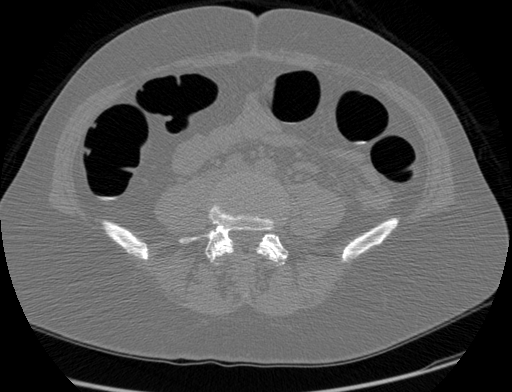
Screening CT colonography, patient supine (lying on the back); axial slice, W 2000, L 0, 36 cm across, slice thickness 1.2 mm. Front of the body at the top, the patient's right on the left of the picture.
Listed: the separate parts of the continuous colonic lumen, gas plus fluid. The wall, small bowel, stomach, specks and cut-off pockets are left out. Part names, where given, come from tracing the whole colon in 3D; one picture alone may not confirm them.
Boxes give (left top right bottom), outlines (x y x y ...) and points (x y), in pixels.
The slice lies at the top of the iliac crests. 5 separate pieces of colon lumen.
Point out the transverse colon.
On the patient's right, outline (192 74 210 80 216 86 215 97 208 105 189 113 185 118 185 126 172 132 168 130 166 122 171 121 173 116 148 111 137 101 137 93 144 90 143 86 148 81 172 76 179 86 181 76), 2.5 cm wide, gas only; on the patient's left, (272 71 319 121), 3.1 cm wide, filled with gas; on the patient's left, (336 91 387 144), 3.2 cm wide, under 5% fluid, contrast-tagged, about 410 HU, up to 4 mm deep, fluid at (355 140 365 144).
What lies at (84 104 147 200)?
Ascending colon, 3.4 cm wide, a little fluid, tagged (380 HU), up to 5 mm deep, fluid at (98 194 116 200).
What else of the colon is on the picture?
Descending colon near the sigmoid colon, on the patient's left, (371 136 414 181), 2.5 cm wide, gas only.
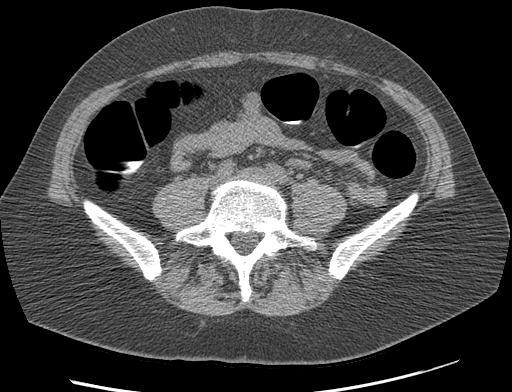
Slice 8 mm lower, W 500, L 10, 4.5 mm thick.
Colon lumen: 6 pieces.
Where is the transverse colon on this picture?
On the patient's right, (153 84 178 105), 1.3 cm wide, filled with gas; on the patient's left, (262 76 317 120), 2.9 cm wide, gas, with bright residue at its wall; on the patient's left, (327 91 383 144), 2.1 cm wide, gas-filled, no fluid.
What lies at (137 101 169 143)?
Ascending colon near the cecum, 1.9 cm wide, no fluid.
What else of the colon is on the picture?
Ascending colon, on the patient's right, (85 103 144 169), 3.3 cm wide, 5% of it is fluid, tagged (370 HU), up to 8 mm deep, fluid at (123 159 141 169).
Sigmoid-descending junction, on the patient's left, (373 132 414 176), 2.7 cm wide, gas only.
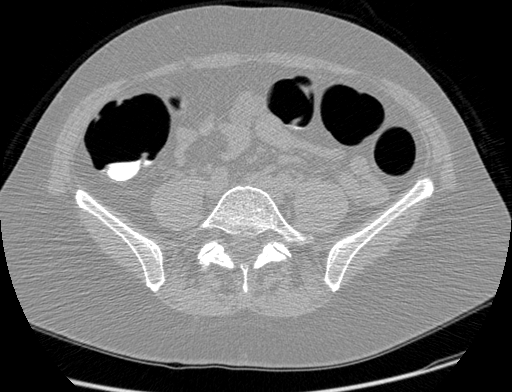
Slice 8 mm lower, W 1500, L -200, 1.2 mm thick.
Colon lumen: 4 pieces.
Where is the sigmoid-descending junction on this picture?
On the patient's left, (375 128 414 174), 2.8 cm wide, gas only.
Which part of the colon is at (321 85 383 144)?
Transverse colon, 3.4 cm wide, gas only.
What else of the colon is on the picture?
Ascending colon near the cecum, on the patient's right, (85 94 169 180), 4.5 cm wide, 10% of it is fluid, tagged bright, near 760 HU, up to 15 mm deep, fluid at (108 159 151 180).
Transverse colon, on the patient's left, (269 77 312 125), 2.4 cm wide, no fluid.